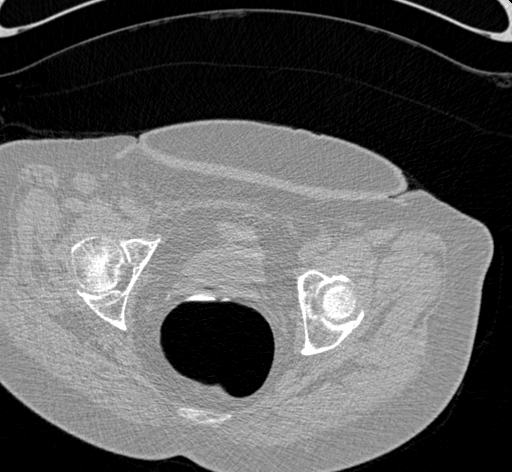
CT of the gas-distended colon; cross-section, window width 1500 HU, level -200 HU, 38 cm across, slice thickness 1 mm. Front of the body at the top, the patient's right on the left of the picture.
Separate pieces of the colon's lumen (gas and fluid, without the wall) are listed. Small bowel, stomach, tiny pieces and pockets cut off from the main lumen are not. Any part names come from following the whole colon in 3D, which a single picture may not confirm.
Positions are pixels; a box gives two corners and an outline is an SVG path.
Patient prone: fluid settles along the anterior wall.
The slice lies about 13 cm below the iliac crests. Colon lumen: one piece.
1. Colonic loop: x1=161 y1=295 x2=273 y2=396; 6.2 cm wide; a little fluid, tagged (570 HU), up to 7 mm deep, fluid at x1=186 y1=295 x2=222 y2=303.